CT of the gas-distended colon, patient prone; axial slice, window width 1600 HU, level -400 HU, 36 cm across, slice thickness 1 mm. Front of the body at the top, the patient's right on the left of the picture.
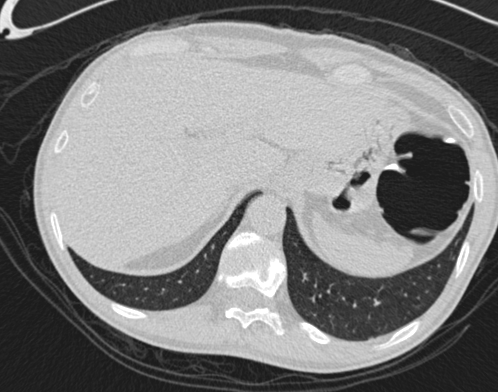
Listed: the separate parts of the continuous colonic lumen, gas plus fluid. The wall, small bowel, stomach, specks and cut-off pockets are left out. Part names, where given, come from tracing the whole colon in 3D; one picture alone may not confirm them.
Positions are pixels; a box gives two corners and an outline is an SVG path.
Level: about 16 cm above the top of the iliac crests. Colon lumen: one piece.
1. Left colic (splenic) flexure, on the patient's left: x1=377 y1=134 x2=468 y2=242; 4.6 cm wide; gas, with bright residue at its wall.